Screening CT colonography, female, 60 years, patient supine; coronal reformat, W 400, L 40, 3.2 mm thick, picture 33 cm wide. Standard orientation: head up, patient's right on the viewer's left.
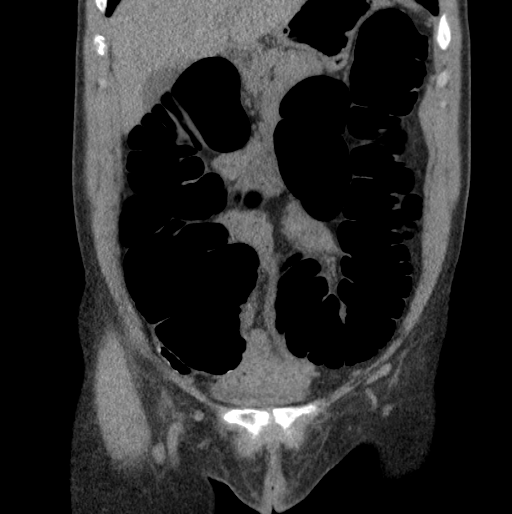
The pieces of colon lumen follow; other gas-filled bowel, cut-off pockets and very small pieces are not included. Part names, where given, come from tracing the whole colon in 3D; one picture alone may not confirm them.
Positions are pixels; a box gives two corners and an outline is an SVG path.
Colon lumen: 8 pieces.
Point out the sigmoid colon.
On the patient's left, x1=276 y1=79 x2=348 y2=216, 4.2 cm wide, gas-filled, no fluid; on the patient's left, x1=407 y1=197 x2=418 y2=216, 0.6 cm wide, no fluid.
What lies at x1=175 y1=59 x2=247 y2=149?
Hepatic flexure, 3.6 cm wide, filled with gas.
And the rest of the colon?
Ascending colon, on the patient's right, outline M135 201L146 203L155 212H158L161 216L166 218V220L148 234L127 244L122 235L123 217L129 205Z, 2.0 cm wide, filled with gas.
Cecum near the ascending colon, on the patient's right, x1=125 y1=225 x2=256 y2=372, 4.7 cm wide, no fluid.
Transverse colon, on the patient's right, outline M148 115L171 135L168 140L171 146L189 151L175 156V165H182L190 158H197L201 163L199 174L177 181L174 187L196 185L208 175L220 181L219 195L208 215H180L134 186L130 176L135 171L130 169L129 160L133 152H144L145 148L134 147L131 136L138 127L150 130L144 124Z, 2.7 cm wide, no fluid.
Transverse colon, on the patient's left, outline M360 148L384 152L410 178L406 189L386 192L392 200L387 210L398 220L386 230L399 237L386 246L406 252L395 263L408 264L401 275L409 278V287L398 296V315L387 317L393 325L382 345L360 360L348 363L343 357L340 365L330 366L326 355L315 362L308 348L299 355L290 347L287 329L279 325L281 284L298 264L313 263L316 270L293 287L321 278L325 291L319 302L333 297L338 321L347 325L349 304L339 287L343 281L356 283L343 271V259L354 255L344 249L339 233L344 223L360 221L346 214L355 181L378 179L354 170L353 153Z, 3.1 cm wide, gas only.
Left colic (splenic) flexure running into the transverse colon, on the patient's left, x1=350 y1=11 x2=425 y2=134, 3.8 cm wide, filled with gas.